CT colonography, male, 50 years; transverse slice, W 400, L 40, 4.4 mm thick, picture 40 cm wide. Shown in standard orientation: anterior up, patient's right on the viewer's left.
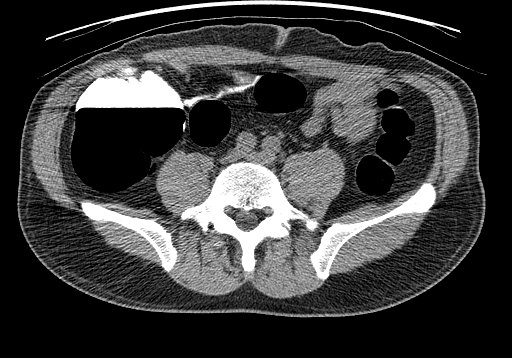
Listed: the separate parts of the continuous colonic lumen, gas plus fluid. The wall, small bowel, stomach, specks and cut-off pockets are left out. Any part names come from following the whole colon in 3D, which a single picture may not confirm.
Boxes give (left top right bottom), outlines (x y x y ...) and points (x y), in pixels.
The fluid lies against the front wall of the bowel, so the patient is prone (lying on the front).
The slice lies about 3 cm below the top of the iliac crests. The open lumen of the colon shows in 6 places.
| Part | Side | Place | Width | Content |
| --- | --- | --- | --- | --- |
| stretch from the ascending colon to the cecum | on the patient's right | (72 71 183 190) | 5.7 cm | 30% of it is fluid, tagged bright, near 720 HU, up to 32 mm deep, fluid at (77 71 182 111) |
| sigmoid colon | on the patient's right | (190 102 229 145) | 3.0 cm | gas, with bright residue at its wall |
| sigmoid colon | near the midline | (255 74 304 111) | 2.9 cm | filled with gas |
| junction of the sigmoid and descending colon | on the patient's left | (358 156 392 192) | 1.8 cm | no fluid |
| sigmoid colon near the descending colon | on the patient's left | (378 110 411 163) | 2.1 cm | gas only |
| sigmoid colon | on the patient's left | (380 92 395 105) | 0.9 cm | no fluid |